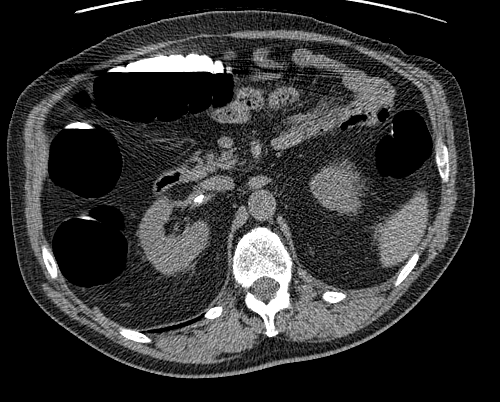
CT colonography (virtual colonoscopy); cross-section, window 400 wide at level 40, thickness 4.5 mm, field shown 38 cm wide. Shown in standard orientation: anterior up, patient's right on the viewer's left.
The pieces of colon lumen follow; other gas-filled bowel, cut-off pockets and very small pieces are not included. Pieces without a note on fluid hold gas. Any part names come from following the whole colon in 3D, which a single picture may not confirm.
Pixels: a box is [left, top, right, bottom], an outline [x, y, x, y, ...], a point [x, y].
Position: prone, as the fluid layers on the front side.
Height: about 10 cm above the iliac crests. The open lumen of the colon shows in 5 places.
Transverse colon, on the patient's right, at [50, 130, 120, 195]: 4.3 cm wide, gas, with bright residue at its wall. Ascending colon near the hepatic flexure, on the patient's right, at [54, 220, 125, 285]: 4.6 cm wide, gas, with bright residue at its wall. Transverse colon, on the patient's right, at [94, 55, 226, 120]: 4.5 cm wide, fluid fills about 25%, contrast-tagged, about 1050 HU, up to 17 mm deep, fluid at [109, 55, 222, 76]. Ascending colon, on the patient's right, at outline [103, 209, 114, 211, 119, 217, 119, 225, 109, 223, 94, 215, 98, 210]: 1.0 cm wide. Descending colon, on the patient's left, at [377, 112, 430, 176]: 2.7 cm wide.
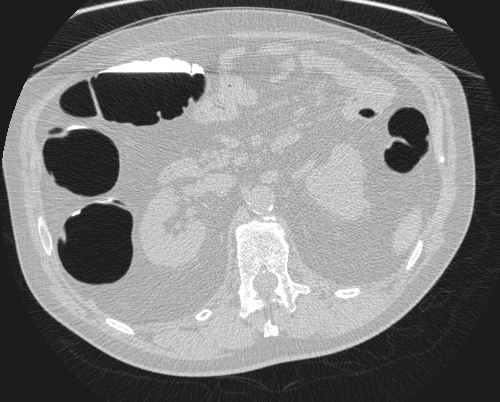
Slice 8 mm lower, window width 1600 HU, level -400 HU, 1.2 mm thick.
Colon lumen: 5 pieces.
Transverse colon, on the patient's right, at [43, 129, 118, 195]: 4.8 cm wide, gas-filled; some tagged residue lies along the wall. Ascending colon, on the patient's right, at [58, 204, 132, 283]: 5.0 cm wide, gas-filled; some tagged residue lies along the wall. Transverse colon, on the patient's right, at [60, 81, 96, 116]: 2.2 cm wide. Transverse colon, on the patient's right, at [91, 58, 204, 125]: 4.5 cm wide, 20% of it is fluid, tagged bright, near 990 HU, up to 15 mm deep, fluid at [103, 58, 202, 77]. Descending colon, on the patient's left, at [385, 108, 428, 172]: 2.3 cm wide.
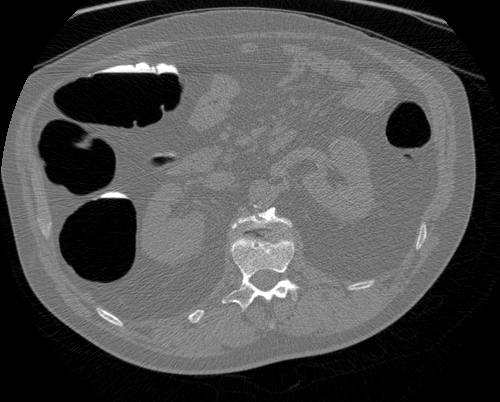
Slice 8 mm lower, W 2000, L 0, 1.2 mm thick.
Colon lumen: 4 pieces.
Transverse colon, on the patient's right, at [39, 120, 114, 193]: 3.4 cm wide. Transverse colon, on the patient's right, at [54, 62, 180, 127]: 4.5 cm wide, 10% of it is fluid, contrast-tagged, about 1020 HU, up to 11 mm deep, fluid at [98, 62, 176, 75]. Ascending colon, on the patient's right, at [59, 192, 135, 281]: 5.6 cm wide, a little fluid, tagged bright, near 1300 HU, up to 6 mm deep, fluid at [99, 192, 127, 199]. Descending colon, on the patient's left, at [386, 103, 429, 147]: 3.0 cm wide.